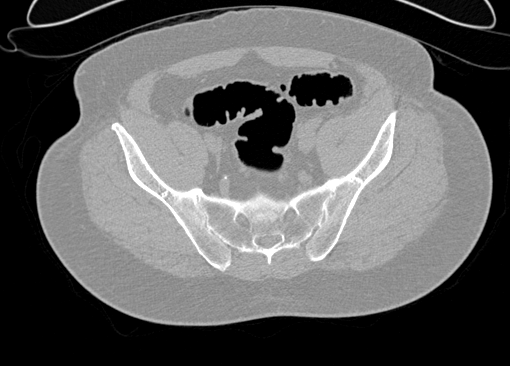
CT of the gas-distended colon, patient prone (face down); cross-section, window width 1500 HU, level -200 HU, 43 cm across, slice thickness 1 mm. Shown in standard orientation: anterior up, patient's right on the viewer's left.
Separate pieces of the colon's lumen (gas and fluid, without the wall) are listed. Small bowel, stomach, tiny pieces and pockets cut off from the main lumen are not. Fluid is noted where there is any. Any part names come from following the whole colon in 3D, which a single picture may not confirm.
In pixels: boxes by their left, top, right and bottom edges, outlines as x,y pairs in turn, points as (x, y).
Height: about 7 cm below the top of the iliac crests. 2 separate pieces of colon lumen.
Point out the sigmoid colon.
Sigmoid colon near the rectum, across the midline, outline (235,82,263,86,265,91,278,94,277,103,284,99,292,106,294,118,287,142,274,144,270,149,282,157,275,169,247,164,239,157,235,144,248,140,246,135,238,133,239,128,259,118,263,114,261,107,244,115,246,108,242,106,231,119,226,109,224,123,216,119,213,124,205,125,195,119,196,95,218,87,224,90), 2.9 cm wide; on the patient's left, (l=289, t=73, r=351, b=105), 2.2 cm wide.